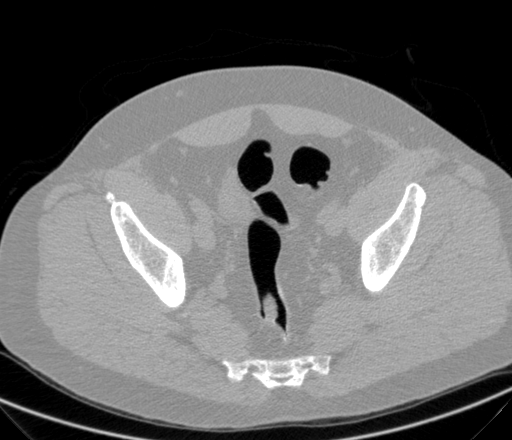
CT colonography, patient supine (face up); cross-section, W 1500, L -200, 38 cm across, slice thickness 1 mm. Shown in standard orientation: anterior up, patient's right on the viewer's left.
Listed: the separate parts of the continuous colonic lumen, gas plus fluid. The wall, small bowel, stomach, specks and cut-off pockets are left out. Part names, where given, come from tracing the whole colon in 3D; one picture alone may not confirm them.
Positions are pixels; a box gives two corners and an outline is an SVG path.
The slice lies about 10 cm below the top of the iliac crests. 4 separate pieces of colon lumen.
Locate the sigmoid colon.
Near the midline, x1=238 y1=141 x2=272 y2=190, 2.4 cm wide, gas only; near the midline, outline M265 193H271L278 199L285 213V222L278 221L276 218L264 212L262 207L255 198Z, 1.4 cm wide, filled with gas; on the patient's left, x1=290 y1=148 x2=328 y2=186, 2.5 cm wide, no fluid.
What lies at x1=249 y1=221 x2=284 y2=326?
Rectosigmoid region, 2.2 cm wide, gas-filled, no fluid.
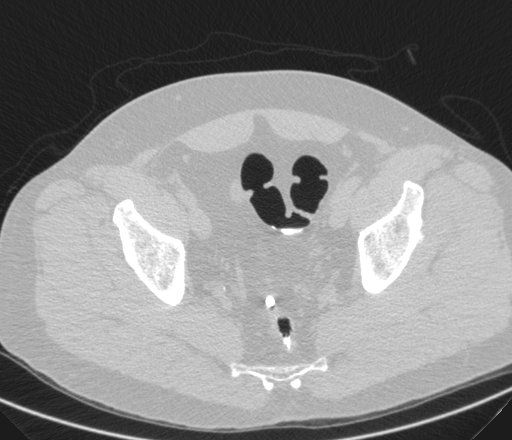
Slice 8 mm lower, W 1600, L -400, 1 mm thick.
The open lumen of the colon shows in 3 places.
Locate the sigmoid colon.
Near the midline, outline M253 154L261 155L272 168L270 178L262 183V187L264 189L275 188L283 203L284 217L289 219L293 213L297 214L308 221L304 225H293L300 223L294 222L276 226L266 222L260 216L251 201L255 191L252 188H245L243 186L245 183L242 181L243 164Z, 2.1 cm wide, no fluid; on the patient's left, x1=291 y1=156 x2=326 y2=212, 2.0 cm wide, gas only.
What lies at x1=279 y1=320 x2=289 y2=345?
Rectum, 0.7 cm wide, 40% of it is fluid, tagged bright, near 580 HU, up to 10 mm deep, fluid at x1=283 y1=332 x2=289 y2=345.
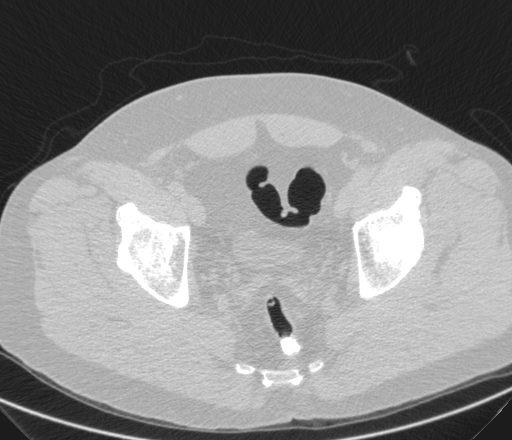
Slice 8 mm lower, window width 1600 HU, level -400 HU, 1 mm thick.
The open lumen of the colon shows in 2 places.
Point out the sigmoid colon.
On the patient's left, outline M255 168L266 170L265 179L259 181L257 186L261 189L270 185L275 190L281 207L280 219L286 218L289 213L296 215L300 212L289 202V188L301 169L313 171L320 177L324 186L317 211L308 215L306 223L295 225L278 222L266 215L253 198V190L247 181L248 175Z, 2.4 cm wide, gas only.
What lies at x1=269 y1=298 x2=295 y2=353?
Rectum, 1.0 cm wide, fluid fills about 45%, tagged bright, near 790 HU, up to 19 mm deep, fluid at x1=278 y1=328 x2=295 y2=353.